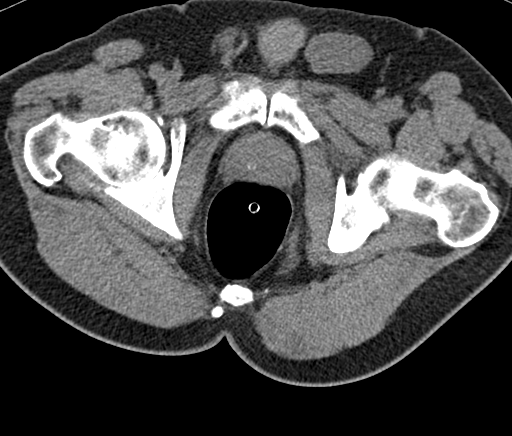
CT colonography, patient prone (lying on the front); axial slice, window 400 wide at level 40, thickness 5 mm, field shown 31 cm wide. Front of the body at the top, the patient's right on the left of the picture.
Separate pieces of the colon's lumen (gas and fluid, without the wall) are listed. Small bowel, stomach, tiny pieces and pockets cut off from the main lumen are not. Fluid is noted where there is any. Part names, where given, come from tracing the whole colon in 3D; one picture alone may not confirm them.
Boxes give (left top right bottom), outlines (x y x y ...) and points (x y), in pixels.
The slice lies about 15 cm below the top of the iliac crests. One piece of colon lumen.
1. Rectum, near the midline: (209 185 289 276); 4.5 cm wide.